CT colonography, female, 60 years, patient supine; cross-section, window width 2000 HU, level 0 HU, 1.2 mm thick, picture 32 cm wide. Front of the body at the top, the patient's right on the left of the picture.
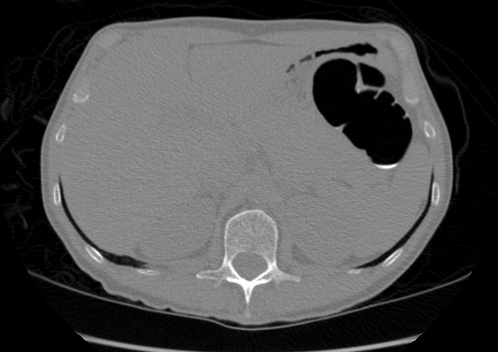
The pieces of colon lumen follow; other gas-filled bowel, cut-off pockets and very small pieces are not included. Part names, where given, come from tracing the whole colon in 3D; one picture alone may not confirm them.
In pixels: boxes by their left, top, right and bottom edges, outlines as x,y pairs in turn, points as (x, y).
Level: about 11 cm above the iliac crests. 2 separate pieces of colon lumen.
Left colic (splenic) flexure, on the patient's left, at outline (338,59,355,66,353,89,357,94,373,91,375,100,384,91,393,98,390,105,397,104,403,110,401,116,408,119,411,134,397,161,375,162,343,132,346,122,333,125,319,110,313,93,314,76,323,64): 3.3 cm wide, gas-filled; some tagged residue lies along the wall. Left colic (splenic) flexure, on the patient's left, at (l=360, t=64, r=383, b=85): 1.1 cm wide, no fluid.